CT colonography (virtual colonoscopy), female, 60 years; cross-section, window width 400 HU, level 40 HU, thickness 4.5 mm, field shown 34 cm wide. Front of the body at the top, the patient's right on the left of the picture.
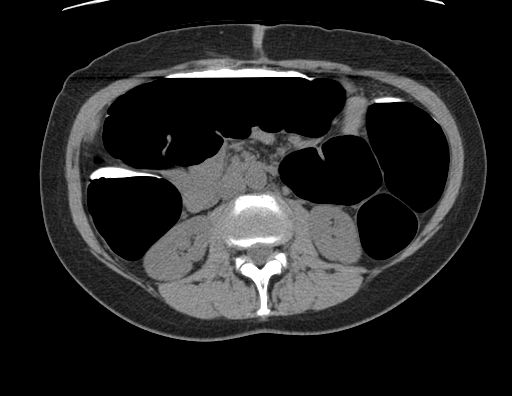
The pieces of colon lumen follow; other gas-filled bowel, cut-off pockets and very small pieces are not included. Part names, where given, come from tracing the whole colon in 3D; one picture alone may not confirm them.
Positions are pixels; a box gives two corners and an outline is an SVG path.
Position: prone (face down), as the fluid layers on the front side.
The slice lies about 7 cm above the top of the iliac crests. 5 separate pieces of colon lumen.
1. Ascending colon near the right colic (hepatic) flexure, on the patient's right: x1=88 y1=168 x2=180 y2=259; 4.5 cm wide; about 10% fluid, tagged (920 HU), up to 10 mm deep, fluid at x1=92 y1=168 x2=150 y2=182.
2. Transverse colon, across the midline: x1=104 y1=69 x2=342 y2=166; 4.3 cm wide; fluid fills about 5%, contrast-tagged, about 670 HU, up to 9 mm deep, fluid at x1=167 y1=69 x2=310 y2=81.
3. Sigmoid colon, on the patient's left: x1=281 y1=137 x2=380 y2=203; 3.6 cm wide; no fluid.
4. Descending colon, on the patient's left: x1=358 y1=196 x2=416 y2=257; 3.5 cm wide; filled with gas.
5. Transverse colon, on the patient's left: x1=369 y1=98 x2=447 y2=209; 4.5 cm wide; a little fluid, contrast-tagged, about 360 HU, up to 6 mm deep, fluid at x1=373 y1=98 x2=402 y2=106.